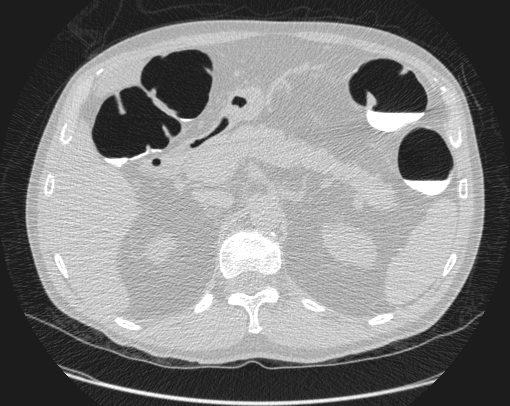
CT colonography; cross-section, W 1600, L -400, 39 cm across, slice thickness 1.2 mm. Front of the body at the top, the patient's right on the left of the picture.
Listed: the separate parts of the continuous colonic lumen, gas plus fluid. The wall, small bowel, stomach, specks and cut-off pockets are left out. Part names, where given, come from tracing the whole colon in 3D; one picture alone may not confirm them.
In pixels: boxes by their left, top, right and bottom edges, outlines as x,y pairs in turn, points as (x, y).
The fluid lies against the back wall of the bowel, so the patient is supine.
Height: about 13 cm above the iliac crests. 4 separate pieces of colon lumen.
1. Hepatic flexure running into the ascending colon, on the patient's right: outline (132,87,142,90,154,106,177,121,180,127,174,135,162,123,161,129,168,140,165,146,159,151,151,151,147,143,143,155,117,165,103,158,92,131,101,106,111,96,117,112,120,115,127,112,120,92); 3.7 cm wide; about 5% fluid, tagged (770 HU), fluid at (l=103, t=153, r=142, b=165).
2. Hepatic flexure, on the patient's right: (l=141, t=50, r=211, b=117); 4.0 cm wide; gas only.
3. Transverse colon, on the patient's left: (l=350, t=59, r=426, b=130); 3.7 cm wide; fluid fills about 20%, tagged bright, near 1620 HU, up to 17 mm deep, fluid at (l=371, t=109, r=422, b=130).
4. Descending colon near the splenic flexure, on the patient's left: (l=398, t=128, r=452, b=194); 4.0 cm wide; 20% of it is fluid, tagged (1040 HU), up to 13 mm deep, fluid at (l=405, t=178, r=448, b=194).